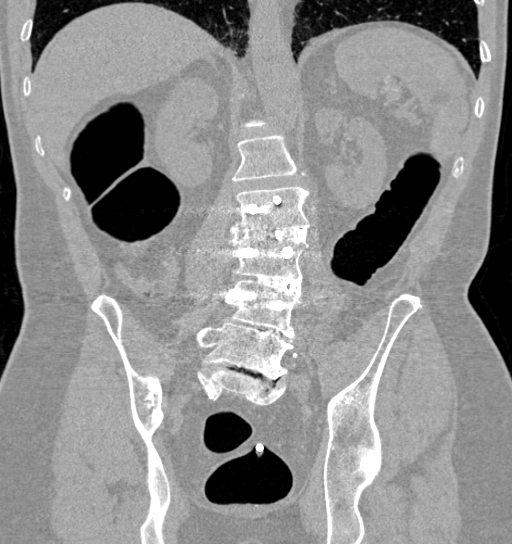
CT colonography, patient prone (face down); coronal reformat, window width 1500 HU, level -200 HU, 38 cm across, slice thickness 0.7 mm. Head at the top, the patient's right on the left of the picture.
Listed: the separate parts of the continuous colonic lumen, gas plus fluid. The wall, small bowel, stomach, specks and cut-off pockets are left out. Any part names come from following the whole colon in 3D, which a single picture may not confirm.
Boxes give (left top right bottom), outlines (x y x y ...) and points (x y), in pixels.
5 separate pieces of colon lumen.
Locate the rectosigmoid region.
Near the midline, (204 413 251 452), 2.7 cm wide, no fluid.
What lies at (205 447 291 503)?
Rectum, 3.5 cm wide, gas-filled; some tagged residue lies along the wall.
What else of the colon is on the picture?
Cecum near the ascending colon, on the patient's right, outline (121 103 132 105 142 119 141 159 89 203 72 173 74 143 90 122), 4.4 cm wide, filled with gas.
Cecum, on the patient's right, (92 167 179 241), 4.6 cm wide, filled with gas.
Descending colon, on the patient's left, outline (419 154 438 163 439 177 405 238 390 259 378 266 362 285 340 277 332 268 337 242 362 219 375 213 376 203 392 188 391 182 407 160), 3.4 cm wide, no fluid.